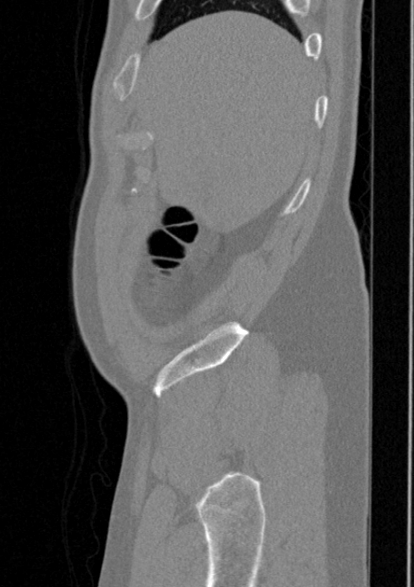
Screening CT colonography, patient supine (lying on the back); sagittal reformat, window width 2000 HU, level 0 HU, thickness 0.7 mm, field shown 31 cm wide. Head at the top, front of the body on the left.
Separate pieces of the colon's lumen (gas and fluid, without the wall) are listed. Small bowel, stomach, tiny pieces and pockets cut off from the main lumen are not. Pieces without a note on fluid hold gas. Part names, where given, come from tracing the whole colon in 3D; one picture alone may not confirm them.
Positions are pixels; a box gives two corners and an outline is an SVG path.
The plane lies 12 cm right of the midline. Colon lumen: 4 pieces.
1. Ascending colon: x1=149 y1=230 x2=183 y2=257; 1.7 cm wide.
2. Ascending colon: x1=154 y1=260 x2=178 y2=267; 0.6 cm wide.
3. Ascending colon: x1=163 y1=207 x2=192 y2=224; 1.2 cm wide.
4. Ascending colon: outline M191 224H195L197 228L196 233L191 241H186L173 234L167 229L168 227H180Z; 1.2 cm wide.